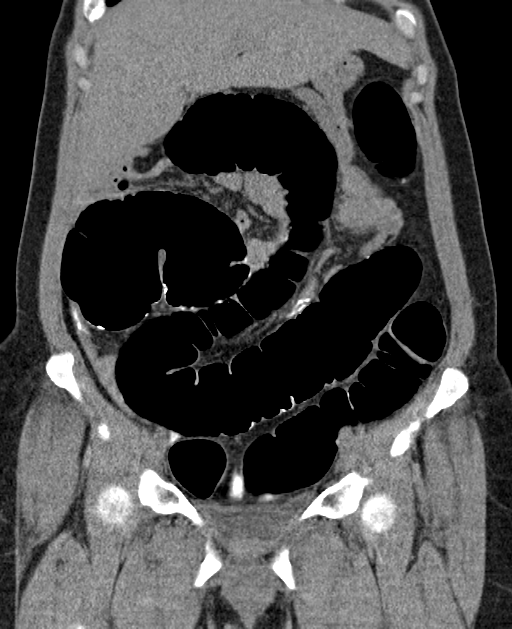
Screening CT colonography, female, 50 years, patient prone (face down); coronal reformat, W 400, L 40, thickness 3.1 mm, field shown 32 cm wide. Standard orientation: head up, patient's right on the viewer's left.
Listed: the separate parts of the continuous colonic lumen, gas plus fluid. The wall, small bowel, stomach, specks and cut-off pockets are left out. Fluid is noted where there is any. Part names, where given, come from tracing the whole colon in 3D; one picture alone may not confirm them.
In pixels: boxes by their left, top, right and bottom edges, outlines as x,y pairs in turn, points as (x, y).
The open lumen of the colon shows in 12 places.
1. Stretch from the ascending colon to the cecum, on the patient's right: (l=62, t=193, r=247, b=328); 5.4 cm wide; gas-filled; some tagged residue lies along the wall.
2. Transverse colon, across the midline: outline (394,248,416,256,414,288,368,339,369,349,354,369,340,378,333,375,307,398,296,401,290,393,287,408,260,414,233,433,184,433,145,416,126,398,118,365,144,327,189,313,210,343,199,348,188,338,194,359,163,375,191,370,193,387,207,366,226,366,232,376,235,358,250,349,263,353,264,340,322,302,334,277); 4.5 cm wide; gas-filled; some tagged residue lies along the wall.
3. Transverse colon near the hepatic flexure, across the midline: outline (218,94,240,94,252,102,257,96,271,97,293,105,322,133,335,164,323,218,294,218,291,190,280,177,284,174,282,169,261,171,256,164,245,169,235,159,232,169,215,172,189,171,176,163,168,147,176,126,194,105); 4.2 cm wide.
4. Sigmoid colon, on the patient's right: (l=170, t=441, r=224, b=497); 2.8 cm wide.
5. Transverse colon, near the midline: outline (232,302,236,303,246,313,249,320,248,322,242,323,235,330,230,331,229,333,223,333,213,317,212,311,219,306,230,305); 1.6 cm wide.
6. Transverse colon, near the midline: outline (281,253,299,256,302,270,297,278,291,278,280,271,273,271,290,282,291,289,282,301,274,307,268,307,267,312,256,317,241,301,240,295,262,271,272,270,274,259); 2.1 cm wide.
7. Sigmoid colon, on the patient's left: outline (331,391,344,392,354,419,337,426,333,438,335,451,327,468,309,484,287,489,254,485,246,468,251,447,264,436,276,439,280,426,306,410,320,410,322,400); 3.6 cm wide.
8. Transverse colon, on the patient's left: (l=291, t=222, r=313, b=247); 1.2 cm wide.
9. Sigmoid colon, on the patient's left: outline (379,353,400,362,428,367,423,377,415,376,418,382,414,390,398,406,379,416,362,419,356,412,350,393,354,384,362,389,367,388,360,380,361,371,370,363,379,362,396,373,400,372,396,365,384,361); 2.4 cm wide.
10. Left colic (splenic) flexure running into the transverse colon, on the patient's left: (l=355, t=86, r=413, b=174); 3.2 cm wide; a trace of fluid.
11. Sigmoid colon, on the patient's left: (l=380, t=336, r=402, b=356); 0.7 cm wide.
12. Junction of the sigmoid and descending colon, on the patient's left: (l=393, t=303, r=444, b=357); 2.6 cm wide.